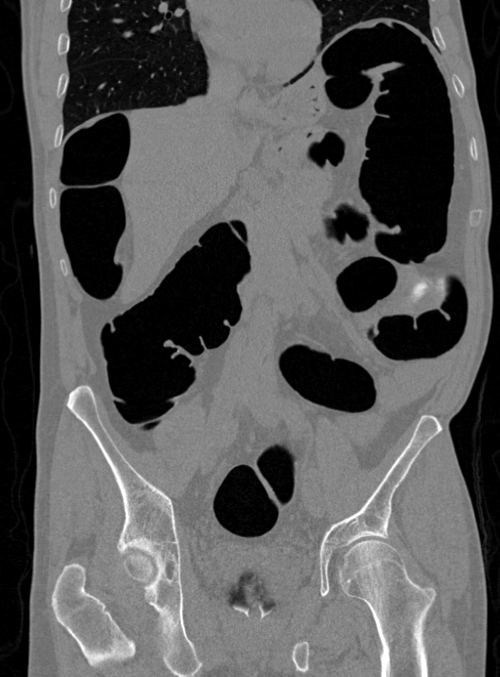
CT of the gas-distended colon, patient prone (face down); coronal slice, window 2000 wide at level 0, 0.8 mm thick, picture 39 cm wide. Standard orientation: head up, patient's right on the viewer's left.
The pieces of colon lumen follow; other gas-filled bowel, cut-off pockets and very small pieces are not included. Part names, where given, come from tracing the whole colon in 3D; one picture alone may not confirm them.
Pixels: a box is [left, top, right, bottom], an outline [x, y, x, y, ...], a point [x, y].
Colon lumen: 10 pieces.
1. Colon, on the patient's right: [60, 185, 124, 298]; 5.0 cm wide; gas only.
2. Colon, on the patient's right: [61, 114, 129, 184]; 4.3 cm wide; no fluid.
3. Colon, on the patient's right: outline [218, 223, 229, 226, 249, 255, 249, 269, 235, 285, 241, 307, 238, 320, 233, 325, 227, 319, 222, 321, 229, 328, 228, 334, 215, 347, 207, 347, 199, 335, 203, 350, 197, 354, 166, 339, 164, 347, 176, 348, 169, 357, 187, 357, 194, 378, 185, 390, 165, 400, 172, 406, 164, 413, 130, 422, 114, 402, 126, 403, 112, 391, 102, 331, 108, 324, 113, 333, 117, 316, 153, 295, 177, 262, 194, 246, 201, 247, 200, 238]; 5.6 cm wide; gas only.
4. Colon, near the midline: [214, 465, 277, 536]; 4.2 cm wide; gas-filled, no fluid.
5. Rectum, near the midline: outline [244, 586, 254, 586, 254, 593, 260, 594, 260, 597, 257, 597, 255, 599, 255, 604, 271, 604, 273, 606, 271, 611, 262, 612, 252, 607, 232, 607, 230, 605, 231, 602, 242, 598, 244, 594]; 1.1 cm wide; both gas and fluid.
6. Colon, near the midline: [231, 221, 246, 241]; 0.7 cm wide; gas only.
7. Colon, near the midline: [258, 447, 293, 502]; 2.5 cm wide; gas only.
8. Colon, on the patient's left: [280, 345, 375, 412]; 3.9 cm wide; gas only.
9. Colon, on the patient's left: outline [394, 23, 426, 46, 444, 81, 451, 119, 453, 175, 445, 239, 438, 250, 419, 262, 400, 262, 378, 249, 377, 235, 398, 235, 402, 229, 397, 223, 390, 227, 378, 220, 359, 184, 362, 164, 369, 159, 368, 129, 376, 116, 390, 117, 375, 109, 378, 97, 390, 91, 380, 89, 383, 74, 405, 64, 391, 60, 362, 69, 360, 74, 372, 85, 365, 99, 351, 108, 338, 107, 330, 99, 325, 86, 334, 76, 327, 74, 322, 65, 326, 50, 349, 32, 378, 24, 393, 29]; 6.9 cm wide; filled with gas.
10. Colon, on the patient's left: outline [344, 207, 365, 217, 367, 225, 365, 227, 365, 234, 362, 238, 355, 240, 347, 231, 345, 231, 341, 242, 330, 229, 331, 228, 329, 227, 332, 225, 332, 220, 335, 220, 338, 217, 336, 211, 344, 209]; 1.7 cm wide; filled with gas.